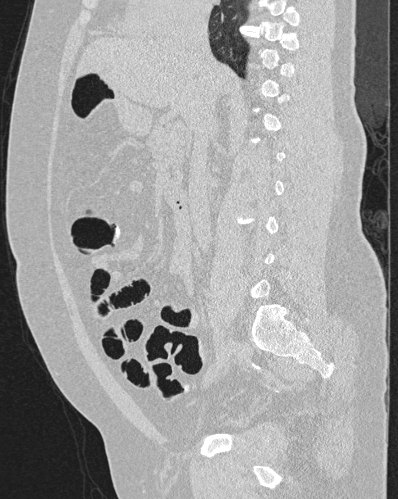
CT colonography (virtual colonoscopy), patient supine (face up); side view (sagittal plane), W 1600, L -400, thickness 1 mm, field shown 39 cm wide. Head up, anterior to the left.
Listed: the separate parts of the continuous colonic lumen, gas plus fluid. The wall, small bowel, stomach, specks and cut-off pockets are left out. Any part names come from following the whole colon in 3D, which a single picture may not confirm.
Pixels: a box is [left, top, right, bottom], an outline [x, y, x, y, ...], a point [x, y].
The plane lies 3 cm right of the midline. 3 separate pieces of colon lumen.
1. Transverse colon: [72, 218, 119, 248]; 2.9 cm wide; about 5% fluid, contrast-tagged, about 390 HU, up to 7 mm deep, fluid at [113, 226, 119, 237].
2. Sigmoid colon: outline [159, 325, 167, 329, 169, 333, 178, 332, 196, 338, 197, 353, 201, 365, 195, 373, 186, 372, 182, 369, 181, 364, 175, 362, 175, 356, 183, 347, 181, 342, 177, 344, 171, 353, 173, 342, 166, 341, 163, 344, 163, 349, 167, 354, 166, 358, 158, 356, 152, 360, 148, 359, 149, 353, 146, 345, 155, 328]; 2.0 cm wide; gas only.
3. Sigmoid colon: outline [163, 363, 169, 365, 171, 370, 171, 372, 164, 378, 169, 380, 170, 382, 175, 379, 179, 383, 180, 387, 183, 389, 169, 396, 164, 396, 164, 393, 158, 386, 158, 376, 153, 369, 154, 365]; 1.3 cm wide; gas-filled; some tagged residue lies along the wall.